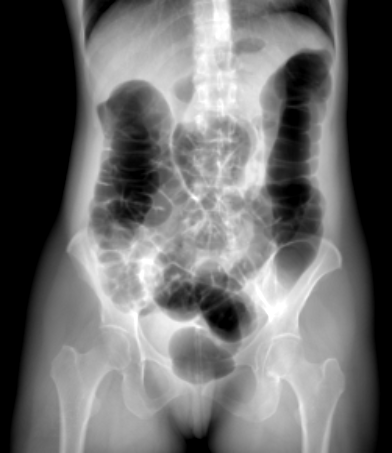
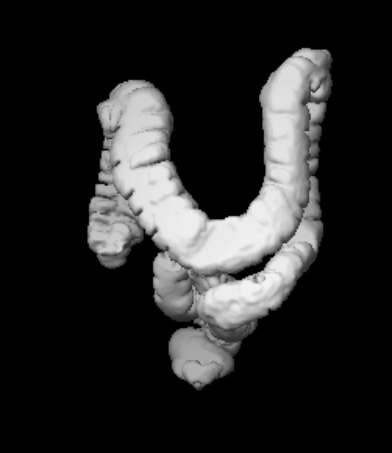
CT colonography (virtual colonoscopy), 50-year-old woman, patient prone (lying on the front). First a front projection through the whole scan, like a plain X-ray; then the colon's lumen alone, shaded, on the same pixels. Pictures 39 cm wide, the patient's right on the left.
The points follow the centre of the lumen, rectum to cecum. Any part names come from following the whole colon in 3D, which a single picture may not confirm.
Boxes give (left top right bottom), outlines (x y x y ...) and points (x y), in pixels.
Rectum: (206 380) to (212 363) to (209 342) to (218 324).
Upper rectum or lowest sigmoid colon: (218 324) to (193 302) to (176 293).
Sigmoid colon: (176 293) to (179 262) to (209 238) to (210 268) to (210 283) to (235 305) to (236 325) to (220 311) to (234 298) to (272 289) to (278 279).
Junction of the sigmoid and descending colon: (278 279) to (294 260) to (297 235) to (296 218).
Descending colon: (296 218) to (288 182) to (297 145) to (302 106) to (302 87).
Splenic flexure: (302 87) to (310 71) to (289 82) to (282 100).
Transverse colon: (282 100) to (286 140) to (288 180) to (278 215) to (251 240) to (215 253) to (183 234) to (161 202) to (142 169) to (147 134) to (149 124).
Hepatic flexure: (149 124) to (127 105) to (132 119).
Ascending colon: (132 119) to (132 158) to (128 186).
Upper cecum or lowest ascending colon: (128 186) to (118 221).
Cecum: (118 221) to (112 244).
Length along the centre, lowest rectum to cecum: 150 cm. Gas 1,980 mL, fluid 200 mL. Most fluid lies in the transverse colon (80 mL). Widest in the transverse colon, 4.1 cm. Above the top of the iliac crests, the splenic flexure rises 15 cm and the hepatic flexure 12 cm. The transverse colon dips 3 cm below the top of the iliac crests.